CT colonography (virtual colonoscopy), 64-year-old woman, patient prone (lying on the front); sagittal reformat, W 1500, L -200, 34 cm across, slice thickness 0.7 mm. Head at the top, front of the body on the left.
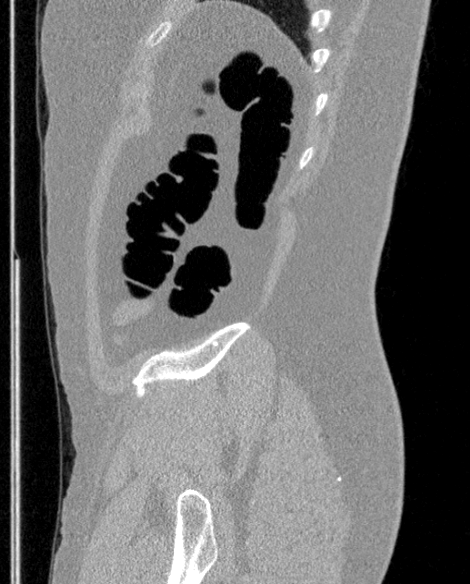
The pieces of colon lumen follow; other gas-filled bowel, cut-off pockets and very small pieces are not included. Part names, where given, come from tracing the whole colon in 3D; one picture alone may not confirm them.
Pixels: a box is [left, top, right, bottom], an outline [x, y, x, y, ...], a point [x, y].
The plane lies 11 cm left of the midline. The open lumen of the colon shows in 4 places.
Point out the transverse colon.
Outline [202, 134, 212, 139, 215, 153, 198, 149, 195, 152, 216, 163, 217, 168, 211, 170, 217, 174, 215, 186, 196, 220, 188, 222, 178, 211, 174, 212, 183, 224, 180, 234, 166, 221, 160, 223, 163, 230, 156, 233, 178, 241, 178, 245, 173, 251, 161, 251, 171, 255, 172, 264, 156, 287, 149, 286, 129, 277, 124, 270, 127, 245, 134, 241, 127, 229, 128, 207, 132, 203, 140, 206, 138, 196, 142, 193, 153, 199, 146, 187, 150, 182, 159, 186, 157, 179, 161, 174, 181, 183, 184, 178, 171, 170, 170, 161, 188, 149, 192, 135], 2.9 cm wide, gas only; [128, 282, 149, 296], 0.7 cm wide, filled with gas.
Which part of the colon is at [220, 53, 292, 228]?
Descending colon running into the left colic (splenic) flexure, 3.2 cm wide, no fluid.
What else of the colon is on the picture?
Descending colon, [170, 246, 230, 316], 3.0 cm wide, gas-filled, no fluid.